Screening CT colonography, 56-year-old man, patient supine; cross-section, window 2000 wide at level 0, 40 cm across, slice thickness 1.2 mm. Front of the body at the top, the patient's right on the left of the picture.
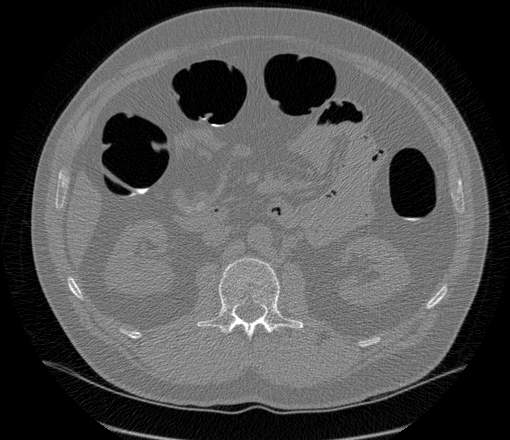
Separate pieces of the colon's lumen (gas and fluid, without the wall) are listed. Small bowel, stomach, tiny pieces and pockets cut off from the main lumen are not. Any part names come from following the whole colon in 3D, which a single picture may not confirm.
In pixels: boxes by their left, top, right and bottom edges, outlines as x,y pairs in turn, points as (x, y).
The slice lies about 10 cm above the top of the iliac crests. The open lumen of the colon shows in 5 places.
1. Ascending colon near the hepatic flexure, on the patient's right: (l=102, t=113, r=168, b=193); 3.6 cm wide; under 5% fluid, tagged (790 HU), up to 6 mm deep, fluid at (l=134, t=186, r=148, b=193).
2. Ascending colon near the hepatic flexure, on the patient's right: (l=105, t=177, r=129, b=194); 0.6 cm wide; gas-filled, no fluid.
3. Transverse colon, on the patient's right: (l=173, t=60, r=246, b=123); 3.9 cm wide; gas, with bright residue at its wall.
4. Transverse colon, on the patient's left: (l=264, t=54, r=335, b=115); 3.8 cm wide; no fluid.
5. Descending colon, on the patient's left: (l=390, t=149, r=435, b=216); 3.5 cm wide; gas, with bright residue at its wall.